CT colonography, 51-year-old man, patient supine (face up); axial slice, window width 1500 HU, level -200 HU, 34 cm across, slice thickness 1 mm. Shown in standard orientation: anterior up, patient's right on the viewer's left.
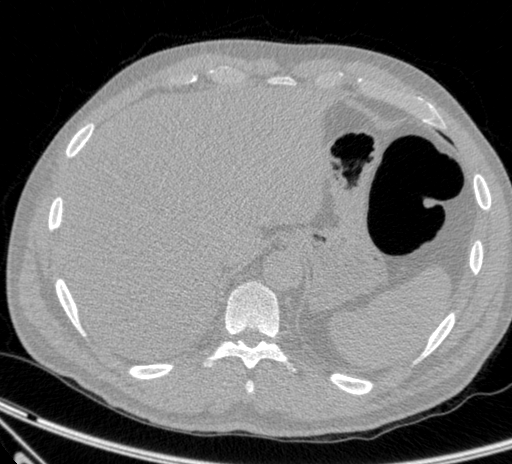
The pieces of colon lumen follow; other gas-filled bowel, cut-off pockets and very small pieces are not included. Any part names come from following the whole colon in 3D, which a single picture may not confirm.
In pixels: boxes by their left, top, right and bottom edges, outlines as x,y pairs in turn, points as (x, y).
Level: about 20 cm above the top of the iliac crests. The open lumen of the colon shows in one place.
1. Splenic flexure, on the patient's left: (l=368, t=136, r=462, b=254); 4.0 cm wide; no fluid.